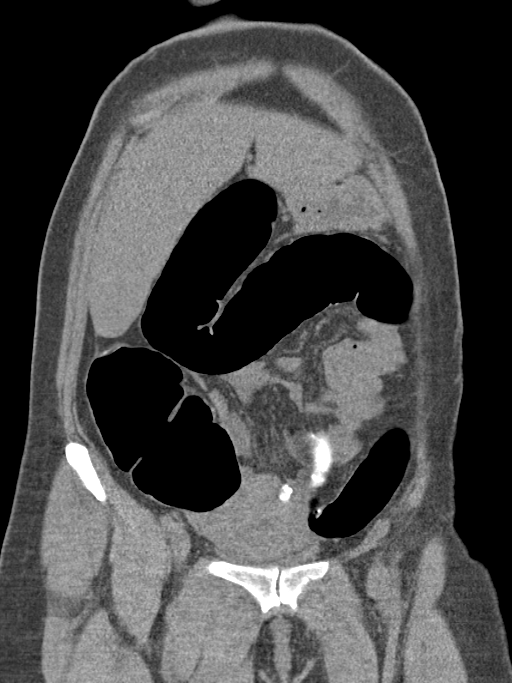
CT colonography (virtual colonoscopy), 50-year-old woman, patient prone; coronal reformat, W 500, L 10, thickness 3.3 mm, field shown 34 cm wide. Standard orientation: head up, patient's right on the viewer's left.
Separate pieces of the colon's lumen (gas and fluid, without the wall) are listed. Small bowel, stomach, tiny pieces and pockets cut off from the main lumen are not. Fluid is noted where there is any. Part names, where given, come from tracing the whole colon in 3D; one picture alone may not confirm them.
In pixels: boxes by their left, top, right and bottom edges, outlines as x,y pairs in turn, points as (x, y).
Colon lumen: 3 pieces.
| Part | Side | Place | Width |
| --- | --- | --- | --- |
| cecum near the ascending colon | on the patient's right | outline (120,349,157,353,178,369,180,378,176,385,182,392,165,417,166,425,173,423,188,399,197,398,207,407,210,423,224,431,239,481,217,505,206,509,178,506,142,489,134,472,145,453,138,454,126,469,116,462,97,422,88,381,94,362) | 5.8 cm |
| transverse colon | across the midline | outline (248,181,260,183,273,197,274,213,267,219,267,239,224,293,213,298,215,311,208,320,195,326,197,332,207,328,208,335,213,337,215,325,249,276,279,250,311,236,355,236,389,256,409,284,403,314,393,320,363,312,358,303,361,291,357,289,350,299,330,300,260,355,226,372,191,368,156,348,145,335,142,321,174,250,208,204) | 4.7 cm |
| sigmoid colon | on the patient's left | outline (394,433,403,436,406,442,404,465,397,483,378,511,359,529,346,535,323,535,313,529,311,520,321,517,343,493,378,443) | 2.7 cm |